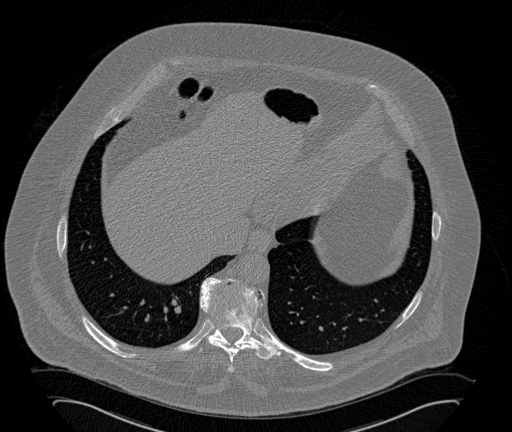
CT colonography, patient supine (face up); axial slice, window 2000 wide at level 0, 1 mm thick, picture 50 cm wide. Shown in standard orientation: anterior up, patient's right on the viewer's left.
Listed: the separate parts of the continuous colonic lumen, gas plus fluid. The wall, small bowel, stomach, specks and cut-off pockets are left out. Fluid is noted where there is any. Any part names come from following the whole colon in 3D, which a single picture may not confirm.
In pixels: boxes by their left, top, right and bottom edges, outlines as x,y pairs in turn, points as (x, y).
Level: about 22 cm above the iliac crests. Colon lumen: 2 pieces.
1. Loop of colon, on the patient's right: (l=179, t=79, r=198, b=97); 1.6 cm wide.
2. Loop of colon, on the patient's right: (l=199, t=88, r=212, b=99); 0.9 cm wide.